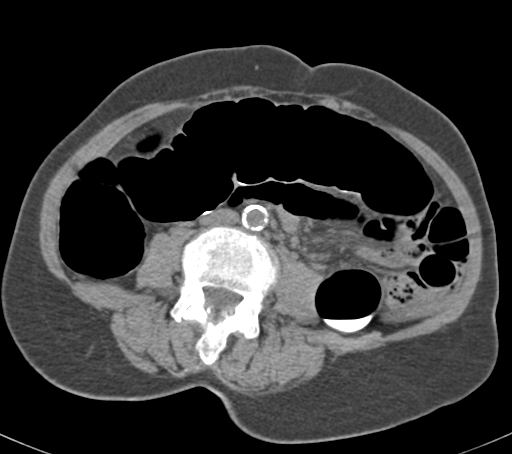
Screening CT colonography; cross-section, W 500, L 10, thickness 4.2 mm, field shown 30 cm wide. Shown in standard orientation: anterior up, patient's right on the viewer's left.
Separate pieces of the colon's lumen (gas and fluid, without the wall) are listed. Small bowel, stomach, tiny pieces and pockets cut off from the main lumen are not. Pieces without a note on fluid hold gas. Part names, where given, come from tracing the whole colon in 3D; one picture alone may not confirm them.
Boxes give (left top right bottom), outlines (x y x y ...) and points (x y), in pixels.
Position: supine (lying on the back), as the fluid layers on the posterior side.
Level: about 3 cm above the iliac crests. 4 separate pieces of colon lumen.
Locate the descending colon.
On the patient's left, (317 271 379 331), 3.1 cm wide, about 15% fluid, contrast-tagged, about 1020 HU, up to 12 mm deep, fluid at (323 312 369 331).
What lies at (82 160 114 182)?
Ascending colon, 1.2 cm wide.
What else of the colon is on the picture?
Ascending colon, on the patient's right, (61 183 141 276), 4.3 cm wide.
Transverse colon, across the midline, outline (251 99 266 101 274 108 296 106 303 112 323 108 382 132 419 165 430 187 429 198 414 211 381 210 372 206 359 190 301 176 281 179 268 174 261 180 246 182 238 178 233 168 228 176 231 189 212 208 186 219 146 217 123 183 121 164 129 159 149 164 165 150 174 153 176 138 189 137 184 128 196 112 214 104 237 105), 4.3 cm wide.